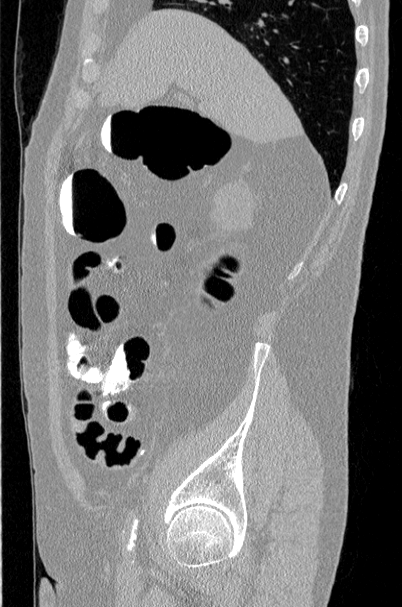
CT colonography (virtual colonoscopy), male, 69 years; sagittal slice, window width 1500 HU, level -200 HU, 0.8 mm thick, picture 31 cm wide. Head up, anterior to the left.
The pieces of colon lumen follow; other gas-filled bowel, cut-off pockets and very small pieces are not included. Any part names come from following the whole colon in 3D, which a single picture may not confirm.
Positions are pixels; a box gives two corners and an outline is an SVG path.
The fluid lies against the front wall of the bowel, so the patient is prone.
The plane lies 8 cm right of the midline. Colon lumen: 6 pieces.
1. Transverse colon: x1=60 y1=169 x2=125 y2=241; 4.4 cm wide; fluid fills about 20%, tagged (1000 HU), up to 13 mm deep, fluid at x1=60 y1=175 x2=76 y2=235.
2. Sigmoid colon: x1=75 y1=404 x2=92 y2=419; 1.1 cm wide; gas-filled, no fluid.
3. Sigmoid colon: outline M95 421L103 429L102 433L94 438L97 443L105 441L109 434L121 436L115 448V451L119 454L124 451L126 441L129 437L135 441L138 440L139 446L128 463L107 465V455L103 449H99L93 458L86 454L85 447L77 439V434L84 433L88 428V424Z; 1.1 cm wide; gas only.
4. Transverse colon near the hepatic flexure: x1=101 y1=106 x2=230 y2=179; 4.9 cm wide; fluid fills about 5%, tagged bright, near 1120 HU, up to 9 mm deep, fluid at x1=101 y1=116 x2=112 y2=151.
5. Ascending colon: outline M217 267L219 270L227 274L228 276L218 275L216 273L214 275L217 278H220L222 281L226 282L232 288V294L229 298L224 300L208 292L205 285L208 278L214 275V269Z; 1.4 cm wide; no fluid.
6. Ascending colon: x1=221 y1=258 x2=236 y2=270; 0.7 cm wide; gas only.